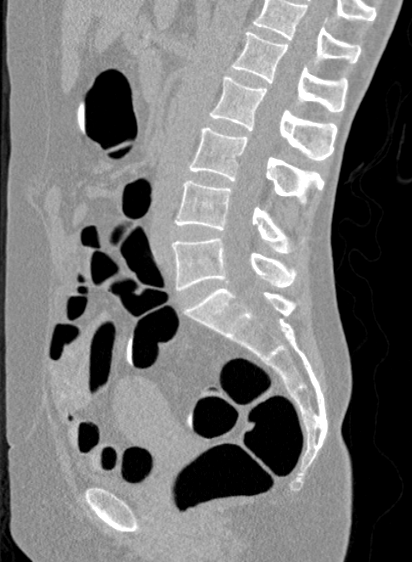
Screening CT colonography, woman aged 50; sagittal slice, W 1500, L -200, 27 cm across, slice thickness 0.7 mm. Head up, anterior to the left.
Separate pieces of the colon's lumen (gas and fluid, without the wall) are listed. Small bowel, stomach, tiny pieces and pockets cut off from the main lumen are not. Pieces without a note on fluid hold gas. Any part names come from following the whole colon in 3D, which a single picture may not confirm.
Boxes give (left top right bottom), outlines (x y x y ...) and points (x y), in pixels.
The fluid lies against the front wall of the bowel, so the patient is prone.
The plane lies in the midline. The open lumen of the colon shows in 6 places.
Transverse colon at (78 69 136 149): 3.5 cm wide, fluid fills about 5%, tagged bright, near 700 HU, up to 6 mm deep, fluid at (78 102 86 132). Sigmoid colon at outline (164 307 171 308 176 316 177 326 174 334 168 340 156 343 156 355 150 365 141 368 130 364 128 362 128 343 130 336 135 334 138 322 143 317): 2.0 cm wide, 5% of it is fluid, contrast-tagged, about 760 HU, up to 4 mm deep, fluid at (128 337 133 363). Rectum at outline (223 444 239 446 268 474 271 486 263 492 215 497 180 509 175 498 180 473 199 456): 3.4 cm wide. Sigmoid colon at (194 397 237 437): 2.5 cm wide. Upper rectum or lowest sigmoid colon at (221 359 269 403): 2.5 cm wide. Upper rectum or lowest sigmoid colon at (244 397 302 475): 3.3 cm wide.